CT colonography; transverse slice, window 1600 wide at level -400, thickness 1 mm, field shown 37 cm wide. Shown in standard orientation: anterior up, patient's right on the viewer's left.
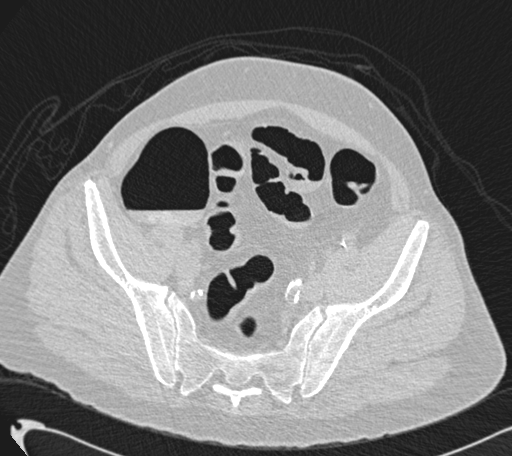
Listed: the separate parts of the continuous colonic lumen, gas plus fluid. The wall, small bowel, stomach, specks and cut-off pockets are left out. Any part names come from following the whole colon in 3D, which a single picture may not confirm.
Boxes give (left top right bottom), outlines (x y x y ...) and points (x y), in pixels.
The fluid lies against the posterior wall of the bowel, so the patient is supine (lying on the back).
Height: about 8 cm below the iliac crests. The open lumen of the colon shows in 7 places.
1. Cecum, on the patient's right: (122 128 208 227); 5.8 cm wide; 20% of it is fluid, untagged (80 HU), up to 15 mm deep, fluid at (125 207 204 227).
2. Sigmoid colon, on the patient's right: (208 212 234 249); 1.5 cm wide; gas-filled, no fluid.
3. Sigmoid colon near the rectum, near the midline: outline (256 256 266 257 271 262 272 272 270 275 263 281 254 280 242 298 232 305 223 316 218 318 211 316 208 307 208 292 211 282 222 273 229 285 236 290 237 284 230 271 244 266); 2.0 cm wide; gas only.
4. Sigmoid colon, near the midline: (212 145 241 169); 1.5 cm wide; no fluid.
5. Sigmoid colon, near the midline: (216 177 234 191); 1.1 cm wide; filled with gas.
6. Upper rectum or lowest sigmoid colon, near the midline: (242 319 254 335); 0.8 cm wide; gas-filled, no fluid.
7. Sigmoid colon, on the patient's left: (331 149 374 204); 2.3 cm wide; gas only.